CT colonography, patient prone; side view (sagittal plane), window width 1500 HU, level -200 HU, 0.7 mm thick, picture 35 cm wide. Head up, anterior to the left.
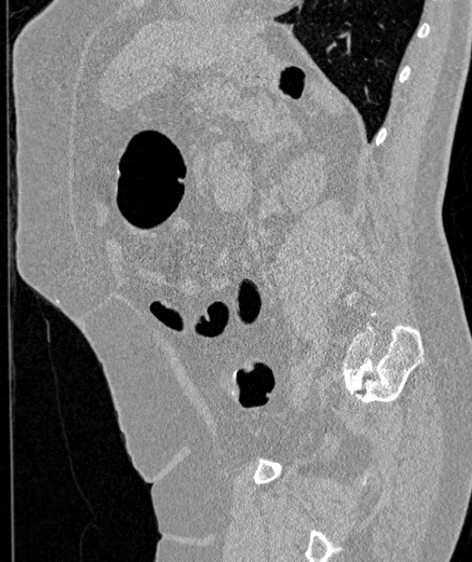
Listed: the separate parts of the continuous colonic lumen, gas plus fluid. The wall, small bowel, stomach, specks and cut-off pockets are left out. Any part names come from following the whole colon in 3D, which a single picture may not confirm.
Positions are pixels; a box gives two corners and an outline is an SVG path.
The plane lies 4 cm left of the midline. 2 separate pieces of colon lumen.
Colon at x1=117 y1=131 x2=185 y2=228: 4.6 cm wide, gas-filled, no fluid. Colon at x1=237 y1=364 x2=273 y2=407: 2.0 cm wide, gas, with bright residue at its wall.